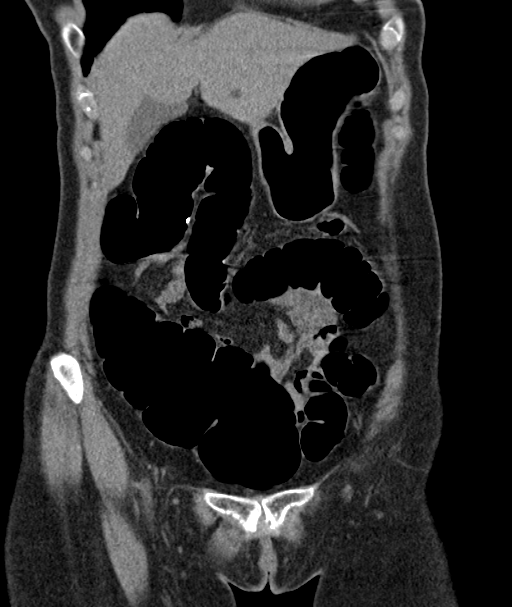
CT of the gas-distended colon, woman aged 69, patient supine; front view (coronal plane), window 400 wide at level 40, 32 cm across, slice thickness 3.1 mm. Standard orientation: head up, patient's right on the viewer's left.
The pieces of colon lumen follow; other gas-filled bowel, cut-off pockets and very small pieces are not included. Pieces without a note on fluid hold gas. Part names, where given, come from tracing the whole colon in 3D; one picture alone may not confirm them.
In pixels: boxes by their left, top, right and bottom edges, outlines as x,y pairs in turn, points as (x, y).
7 separate pieces of colon lumen.
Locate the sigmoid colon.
On the patient's left, (l=302, t=394, r=345, b=457), 1.8 cm wide; on the patient's left, (l=324, t=353, r=374, b=393), 1.7 cm wide.
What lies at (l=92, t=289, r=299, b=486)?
Stretch from the ascending colon to the cecum, 4.8 cm wide.
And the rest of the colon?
Transverse colon running into the hepatic flexure, on the patient's right, outline (214,119,239,134,249,170,245,210,220,260,224,276,217,309,198,304,186,272,189,257,198,254,190,245,202,202,226,194,207,189,213,164,204,164,188,193,189,214,172,245,114,260,102,244,110,205,130,197,133,218,141,218,143,196,135,190,135,177,141,161,152,160,148,151,163,129), 3.3 cm wide.
Transverse colon, on the patient's left, outline (302,241,331,241,339,243,342,251,352,248,357,252,358,264,367,265,365,276,373,274,379,283,373,299,385,297,385,304,368,322,347,320,345,316,354,307,337,309,333,304,335,296,324,294,321,279,313,286,293,286,286,274,284,287,276,294,256,297,250,291,246,300,237,294,235,279,241,277,247,282,246,268,251,261,264,260,272,251,279,251,283,257,286,246), 2.6 cm wide.
Transverse colon near the left colic (splenic) flexure, on the patient's left, (l=341, t=117, r=371, b=145), 1.6 cm wide.
Transverse colon near the left colic (splenic) flexure, on the patient's left, (l=343, t=149, r=370, b=189), 1.3 cm wide.